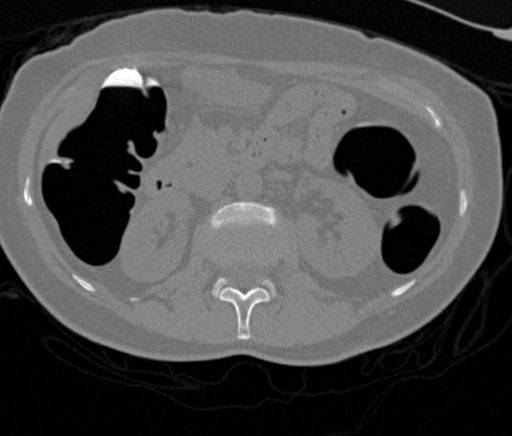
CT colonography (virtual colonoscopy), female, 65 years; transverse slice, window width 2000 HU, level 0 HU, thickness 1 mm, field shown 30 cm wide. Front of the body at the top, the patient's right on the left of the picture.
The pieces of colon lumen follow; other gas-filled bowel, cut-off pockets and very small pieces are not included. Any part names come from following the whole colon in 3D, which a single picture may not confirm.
Boxes give (left top right bottom), outlines (x y x y ...) and points (x y), in pixels.
The fluid lies against the anterior wall of the bowel, so the patient is prone.
Level: about 9 cm above the iliac crests. Colon lumen: 3 pieces.
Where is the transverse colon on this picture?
Transverse colon running into the hepatic flexure, on the patient's right, outline (122 68 135 69 143 79 158 83 165 99 164 126 160 131 152 131 156 145 149 156 139 155 132 139 126 141 126 152 141 166 140 170 126 171 138 176 138 185 134 188 118 179 112 182 119 192 133 196 133 204 114 256 102 264 91 264 76 255 64 238 43 195 43 174 50 164 65 170 71 168 74 159 58 153 61 143 94 110 104 80), 4.0 cm wide, fluid fills about 5%, tagged (970 HU), up to 13 mm deep, fluid at (101 68 158 90); on the patient's left, (334 121 417 197), 3.7 cm wide, under 5% fluid, up to 4 mm deep, fluid at (361 121 381 127).
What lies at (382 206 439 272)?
Descending colon, 2.6 cm wide, gas-filled, no fluid.